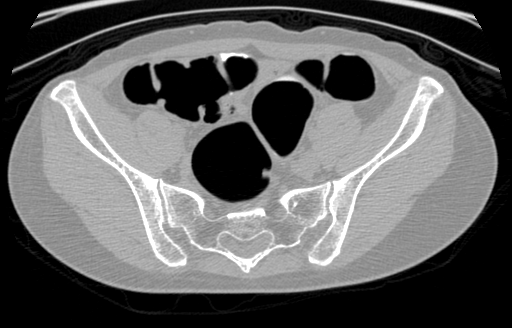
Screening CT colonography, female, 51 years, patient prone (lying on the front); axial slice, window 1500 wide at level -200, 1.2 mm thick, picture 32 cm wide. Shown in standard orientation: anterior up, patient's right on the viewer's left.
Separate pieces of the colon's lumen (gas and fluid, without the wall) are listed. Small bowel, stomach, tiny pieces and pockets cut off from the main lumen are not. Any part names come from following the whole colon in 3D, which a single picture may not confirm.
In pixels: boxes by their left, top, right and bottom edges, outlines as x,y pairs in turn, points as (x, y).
Height: about 5 cm below the iliac crests. Colon lumen: 5 pieces.
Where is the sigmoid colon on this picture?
Near the midline, (l=252, t=76, r=312, b=155), 3.4 cm wide, under 5% fluid, tagged bright, near 380 HU, up to 4 mm deep, fluid at (l=276, t=76, r=295, b=81); on the patient's left, outline (340,55,357,56,369,66,373,77,373,90,367,97,355,100,335,97,325,89,323,84,320,85,321,90,296,69,304,61,319,61,322,64,323,84,329,75,331,61), 2.7 cm wide, filled with gas.
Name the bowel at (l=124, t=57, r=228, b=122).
Cecum near the ascending colon, 2.6 cm wide, no fluid.
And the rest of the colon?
Rectum near the sigmoid colon, near the midline, (l=192, t=122, r=270, b=200), 4.3 cm wide, filled with gas.
Cecum, near the midline, (l=219, t=53, r=256, b=89), 1.8 cm wide, fluid fills about 20%, tagged bright, near 640 HU, up to 6 mm deep, fluid at (l=219, t=53, r=252, b=61).
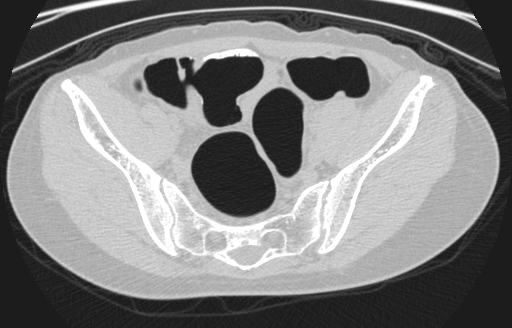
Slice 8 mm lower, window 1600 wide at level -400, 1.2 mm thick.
Colon lumen: 4 pieces.
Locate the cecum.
On the patient's right, outline (236,49,256,53,262,74,252,87,235,97,241,116,233,123,212,124,205,115,202,95,191,83,184,86,184,107,166,101,148,87,145,70,161,60,174,59,177,77,183,82,186,68,180,59,188,58,195,74,206,56), 2.9 cm wide, about 5% fluid, tagged (670 HU), fluid at (l=204, t=49, r=257, b=62).
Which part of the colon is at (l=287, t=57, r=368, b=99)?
Sigmoid colon, 2.5 cm wide, gas only.
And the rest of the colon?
Rectum near the sigmoid colon, near the midline, (l=192, t=132, r=274, b=215), 4.2 cm wide, gas only.
Sigmoid colon, near the midline, (l=253, t=89, r=302, b=176), 3.1 cm wide, no fluid.
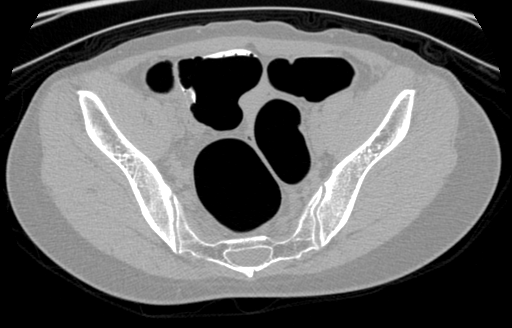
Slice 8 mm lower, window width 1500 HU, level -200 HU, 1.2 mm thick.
The open lumen of the colon shows in 5 places.
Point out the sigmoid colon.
Near the midline, (l=255, t=100, r=309, b=183), 2.7 cm wide, no fluid; on the patient's left, (l=268, t=58, r=353, b=101), 2.6 cm wide, filled with gas.
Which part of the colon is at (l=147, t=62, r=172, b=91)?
Cecum near the ascending colon, 1.6 cm wide, gas only.
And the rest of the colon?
Cecum, near the midline, (l=179, t=49, r=261, b=129), 3.3 cm wide, 5% of it is fluid, tagged bright, near 710 HU, up to 7 mm deep, fluid at (l=202, t=49, r=254, b=59).
Rectum near the sigmoid colon, near the midline, (l=194, t=139, r=280, b=230), 4.5 cm wide, gas only.